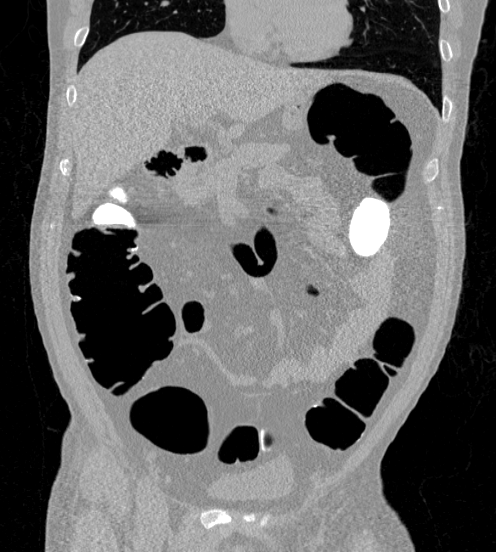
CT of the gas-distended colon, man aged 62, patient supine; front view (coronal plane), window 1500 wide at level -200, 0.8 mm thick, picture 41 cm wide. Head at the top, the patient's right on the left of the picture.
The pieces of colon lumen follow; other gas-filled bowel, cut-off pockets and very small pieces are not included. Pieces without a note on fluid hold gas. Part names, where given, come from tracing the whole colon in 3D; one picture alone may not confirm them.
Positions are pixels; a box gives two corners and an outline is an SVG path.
9 separate pieces of colon lumen.
Cecum near the ascending colon, on the patient's right, at outline M105 203L125 209L135 225L129 229L136 232L135 246L125 249V258L138 260L127 268L143 263L152 275L138 291L154 283L162 295L140 313L164 303L175 327L167 338L169 353L119 394L112 392L125 382L102 386L88 365L95 360L79 346L86 333L78 331L71 304L82 298L69 286L75 272L66 271L68 255L82 253L72 247L76 233L116 234L94 222Z: 5.5 cm wide, about 5% fluid, tagged bright, near 1010 HU, fluid at x1=93 y1=204 x2=135 y2=229. Ascending colon, on the patient's right, at x1=110 y1=187 x2=124 y2=201: 0.8 cm wide, filled with fluid, contrast-tagged, about 980 HU. Sigmoid colon, on the patient's right, at x1=130 y1=387 x2=207 y2=453: 5.1 cm wide. Sigmoid colon, near the midline, at x1=219 y1=427 x2=271 y2=462: 2.6 cm wide, almost all gas. Sigmoid colon, on the patient's left, at x1=306 y1=398 x2=364 y2=449: 3.4 cm wide. Descending colon running into the left colic (splenic) flexure, on the patient's left, at outline M333 84L379 97L394 114L389 123L399 122L407 131L411 155L403 175V189L391 200L375 189L374 181L396 172H362L353 159L358 156L356 153L344 156L337 150L334 134L325 136L327 142L313 139L307 118L309 109L317 92Z: 4.7 cm wide. Junction of the sigmoid and descending colon, on the patient's left, at outline M362 359L375 361L387 377L386 387L367 416L347 404L336 394L338 379L349 368L356 370L355 362Z: 3.3 cm wide. Transverse colon, on the patient's left, at x1=349 y1=198 x2=389 y2=256: 2.6 cm wide, fluid-filled, almost no gas, contrast-tagged, about 1060 HU. Junction of the sigmoid and descending colon, on the patient's left, at x1=373 y1=317 x2=413 y2=366: 3.1 cm wide.